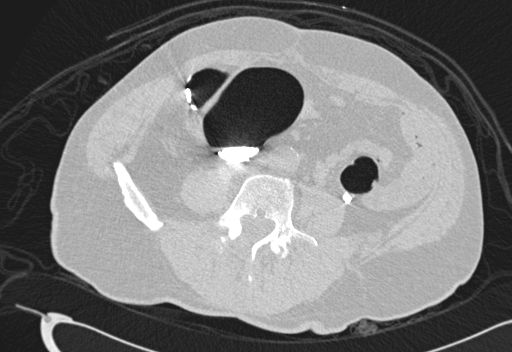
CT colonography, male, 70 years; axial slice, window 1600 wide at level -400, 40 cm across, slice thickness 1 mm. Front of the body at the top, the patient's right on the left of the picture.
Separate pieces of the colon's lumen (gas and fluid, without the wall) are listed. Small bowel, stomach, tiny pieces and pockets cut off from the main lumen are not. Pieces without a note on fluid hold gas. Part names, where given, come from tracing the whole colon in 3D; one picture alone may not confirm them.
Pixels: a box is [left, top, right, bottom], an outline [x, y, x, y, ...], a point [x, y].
Position: supine, as the fluid layers on the posterior side.
The slice lies about 1 cm below the top of the iliac crests. Colon lumen: 3 pieces.
Ascending colon near the cecum, on the patient's right, at outline [205, 69, 216, 70, 225, 74, 226, 76, 212, 94, 204, 101, 202, 101, 198, 107, 193, 101, 192, 97, 195, 100, 198, 99, 199, 97, 197, 95, 200, 92, 197, 89, 192, 90, 185, 86, 192, 79, 194, 74]: 1.9 cm wide, gas-filled; some tagged residue lies along the wall. Cecum, across the midline, at outline [250, 68, 275, 68, 288, 73, 300, 85, 303, 96, 293, 121, 267, 137, 257, 146, 257, 153, 238, 165, 236, 156, 228, 160, 223, 157, 223, 149, 251, 144, 253, 147, 254, 141, 243, 134, 242, 138, 228, 134, 231, 139, 223, 145, 210, 145, 204, 118, 236, 76]: 5.4 cm wide, about 5% fluid, contrast-tagged, about 3070 HU, up to 16 mm deep, fluid at [223, 145, 258, 165]. Junction of the sigmoid and descending colon, on the patient's left, at [341, 157, 377, 192]: 2.1 cm wide.
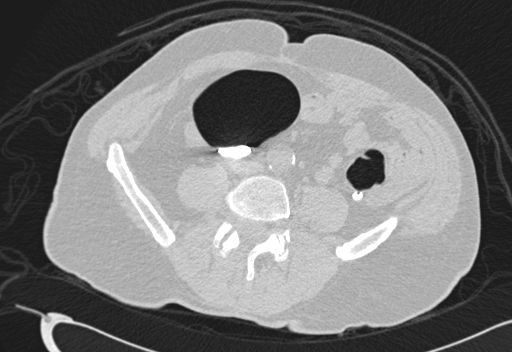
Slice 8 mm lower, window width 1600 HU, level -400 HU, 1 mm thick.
2 separate pieces of colon lumen.
Cecum, near the midline, at [193, 70, 299, 157]: 5.9 cm wide, about 5% fluid, tagged bright, near 3060 HU, up to 11 mm deep, fluid at [218, 144, 250, 157]. Junction of the sigmoid and descending colon, on the patient's left, at [347, 150, 383, 189]: 2.2 cm wide.
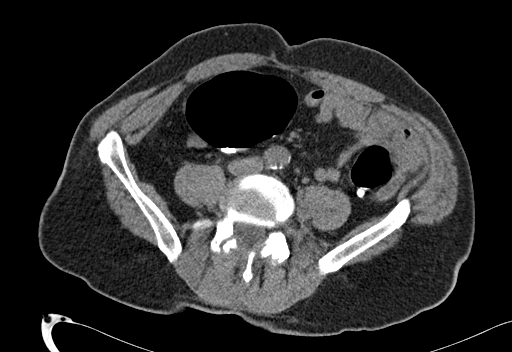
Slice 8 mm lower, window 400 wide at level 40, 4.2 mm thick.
The open lumen of the colon shows in 2 places.
Cecum, near the midline, at [187, 72, 294, 152]: 5.8 cm wide, under 5% fluid, tagged bright, near 830 HU, up to 5 mm deep, fluid at [220, 146, 241, 152]. Junction of the sigmoid and descending colon, on the patient's left, at [352, 147, 389, 185]: 2.3 cm wide.